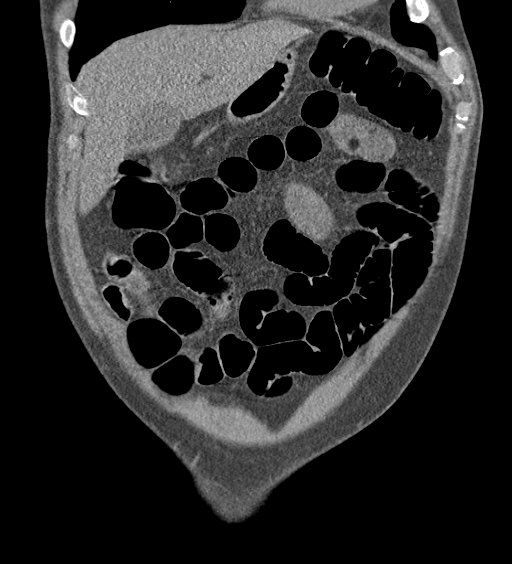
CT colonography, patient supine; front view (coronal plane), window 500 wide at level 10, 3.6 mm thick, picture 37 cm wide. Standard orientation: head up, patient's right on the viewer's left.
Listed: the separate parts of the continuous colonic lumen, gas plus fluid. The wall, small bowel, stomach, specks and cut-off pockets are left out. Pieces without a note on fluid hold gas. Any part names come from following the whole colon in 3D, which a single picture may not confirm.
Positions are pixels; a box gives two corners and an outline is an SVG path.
Colon lumen: 4 pieces.
Transverse colon, on the patient's right, at x1=114 y1=181 x2=174 y2=227: 3.0 cm wide. Cecum, on the patient's right, at x1=129 y1=320 x2=179 y2=365: 2.9 cm wide. Cecum, on the patient's right, at x1=155 y1=358 x2=191 y2=391: 2.1 cm wide. Transverse colon, on the patient's left, at outline M329 34H337L344 41L342 50L352 40L366 44L369 51L363 61L365 66L377 51L393 56L395 64L388 73L400 70L395 86L398 89L408 74L421 78L428 87L424 95L429 97L435 92L439 97L435 133L430 135L429 129L420 137L415 134L416 123L405 130L372 112L367 104L358 102V92L352 86L343 90V78L338 85L331 82V61L325 74H316L310 61Z: 2.8 cm wide.